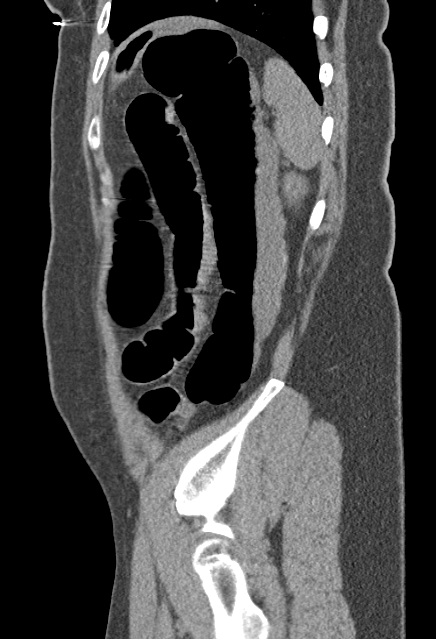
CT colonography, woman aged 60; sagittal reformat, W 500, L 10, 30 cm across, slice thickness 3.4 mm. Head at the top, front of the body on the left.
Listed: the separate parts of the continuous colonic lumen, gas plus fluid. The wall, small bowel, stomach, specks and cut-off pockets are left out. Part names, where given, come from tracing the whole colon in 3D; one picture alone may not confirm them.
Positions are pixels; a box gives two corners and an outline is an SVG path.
Position: supine (face up), as the fluid layers on the posterior side.
The plane lies 9 cm left of the midline. Colon lumen: 6 pieces.
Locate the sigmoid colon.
Outline M193 296H199L202 301L199 308L201 325L187 351L180 357L173 353L169 358L171 366L146 381L129 377L124 368L126 349L135 342L143 350L147 348L150 345L148 334L164 332L165 325L180 311L183 299L192 301Z, 2.2 cm wide, about 15% fluid, untagged (60 HU), fluid at x1=180 y1=296 x2=202 y2=337; outline M145 94L163 101L162 121L177 129L173 136L180 137L186 151L184 162L190 165L193 175L190 191L198 198L200 218L206 223L216 258L204 288H197L195 281L193 285L184 284L179 278L177 234L128 131L129 108Z, 2.8 cm wide, 10% of it is fluid, untagged (50 HU), up to 16 mm deep, fluid at x1=194 y1=220 x2=216 y2=288.
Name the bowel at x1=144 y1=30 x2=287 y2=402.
Descending colon running into the splenic flexure, 5.5 cm wide, fluid fills about 25%, not tagged, about 40 HU, up to 30 mm deep, fluid at x1=245 y1=72 x2=287 y2=363.
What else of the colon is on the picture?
Transverse colon, x1=110 y1=220 x2=160 y2=324, 3.3 cm wide, gas only.
Transverse colon, x1=121 y1=203 x2=147 y2=218, 1.0 cm wide, filled with gas.
Transverse colon, x1=125 y1=175 x2=145 y2=197, 1.2 cm wide, gas-filled, no fluid.